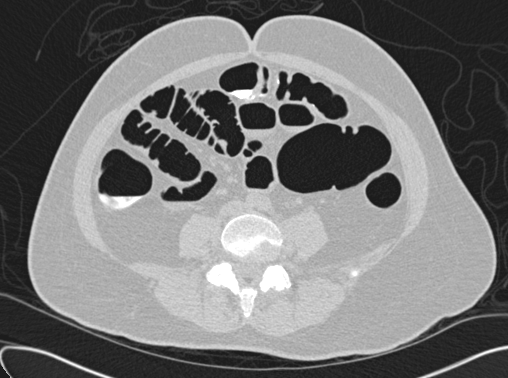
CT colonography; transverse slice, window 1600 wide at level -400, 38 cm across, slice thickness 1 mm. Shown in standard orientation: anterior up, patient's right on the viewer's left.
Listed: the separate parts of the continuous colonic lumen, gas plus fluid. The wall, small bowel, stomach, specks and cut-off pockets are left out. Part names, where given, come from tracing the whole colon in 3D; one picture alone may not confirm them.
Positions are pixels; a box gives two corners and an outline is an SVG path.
Patient supine (face up): fluid settles along the back wall.
Level: at the iliac crests. Colon lumen: 5 pieces.
1. Ascending colon, on the patient's right: x1=99 y1=150 x2=151 y2=208; 3.4 cm wide; about 20% fluid, tagged bright, near 390 HU, up to 13 mm deep, fluid at x1=100 y1=192 x2=142 y2=208.
2. Transverse colon, near the midline: x1=220 y1=63 x2=257 y2=98; 2.2 cm wide; fluid fills about 20%, contrast-tagged, about 1400 HU, up to 8 mm deep, fluid at x1=231 y1=88 x2=253 y2=98.
3. Transverse colon, on the patient's left: outline M281 72L286 74L285 80L288 85L292 81L293 75L297 73L307 77L312 84L321 83L330 90L332 96L338 95L342 98L346 108L345 114L336 118L327 117L314 103L308 101L305 95L301 99H290L291 93L287 88L279 99L277 91L280 85Z; 1.7 cm wide; gas only.
4. Sigmoid colon, on the patient's left: x1=277 y1=124 x2=390 y2=192; 4.5 cm wide; no fluid.
5. Descending colon near the sigmoid colon, on the patient's left: x1=366 y1=173 x2=400 y2=206; 2.2 cm wide; no fluid.